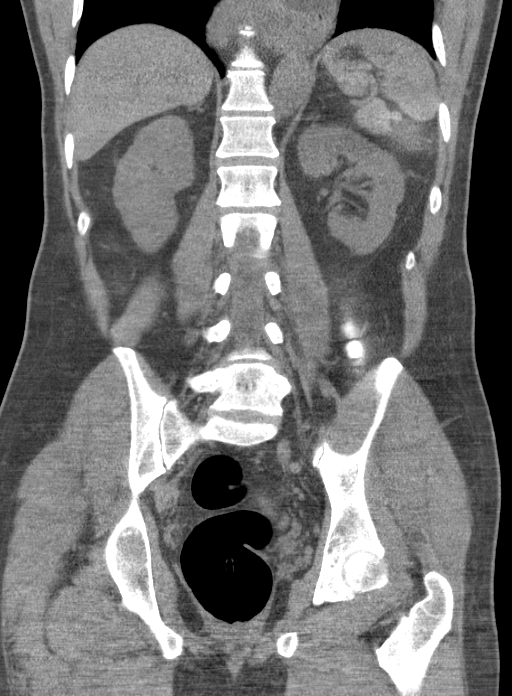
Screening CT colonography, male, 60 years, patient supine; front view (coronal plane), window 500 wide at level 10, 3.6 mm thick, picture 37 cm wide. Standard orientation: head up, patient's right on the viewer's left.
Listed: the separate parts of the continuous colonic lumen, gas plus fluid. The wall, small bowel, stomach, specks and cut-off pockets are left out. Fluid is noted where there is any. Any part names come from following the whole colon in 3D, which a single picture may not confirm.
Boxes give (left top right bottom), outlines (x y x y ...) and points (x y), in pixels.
2 separate pieces of colon lumen.
| Part | Place | Width |
| --- | --- | --- |
| colon | (182 512 270 621) | 5.0 cm |
| colon | (193 458 239 507) | 2.3 cm |